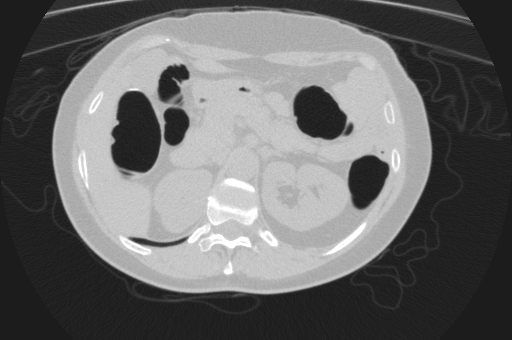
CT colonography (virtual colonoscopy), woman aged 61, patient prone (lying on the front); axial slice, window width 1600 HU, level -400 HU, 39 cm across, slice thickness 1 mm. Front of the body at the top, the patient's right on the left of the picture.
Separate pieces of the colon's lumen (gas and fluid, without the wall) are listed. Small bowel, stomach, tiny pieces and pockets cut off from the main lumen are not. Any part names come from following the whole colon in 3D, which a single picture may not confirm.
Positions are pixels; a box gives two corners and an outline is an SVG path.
Height: about 13 cm above the top of the iliac crests. The open lumen of the colon shows in 3 places.
Right colic (hepatic) flexure, on the patient's right, at x1=112 y1=92 x2=160 y2=171: 3.4 cm wide, gas only. Transverse colon, on the patient's left, at x1=294 y1=86 x2=345 y2=138: 3.2 cm wide, gas only. Descending colon, on the patient's left, at x1=349 y1=156 x2=387 y2=207: 2.7 cm wide, no fluid.